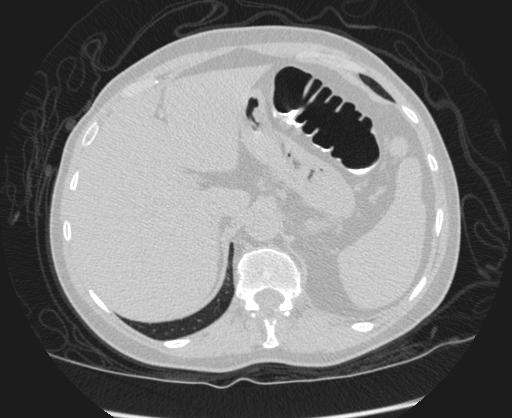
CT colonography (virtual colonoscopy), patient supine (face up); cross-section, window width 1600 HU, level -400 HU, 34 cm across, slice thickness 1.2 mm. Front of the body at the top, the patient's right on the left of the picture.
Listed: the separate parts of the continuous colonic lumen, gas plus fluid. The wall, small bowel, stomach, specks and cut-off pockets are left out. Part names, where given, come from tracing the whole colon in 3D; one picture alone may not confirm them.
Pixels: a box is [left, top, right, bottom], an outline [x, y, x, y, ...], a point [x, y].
Height: about 14 cm above the iliac crests. The open lumen of the colon shows in one place.
1. Splenic flexure running into the transverse colon, on the patient's left: outline [287, 67, 310, 75, 302, 99, 315, 80, 321, 83, 305, 104, 296, 108, 295, 121, 324, 88, 330, 90, 324, 103, 334, 96, 341, 99, 335, 113, 350, 103, 360, 114, 358, 121, 370, 120, 369, 132, 378, 155, 367, 172, 349, 171, 340, 157, 332, 155, 333, 145, 324, 147, 314, 142, 319, 128, 305, 132, 306, 119, 294, 126, 273, 113, 275, 78]; 2.6 cm wide; fluid fills about 10%, tagged (710 HU), fluid at [273, 108, 301, 126] and [348, 165, 373, 173].
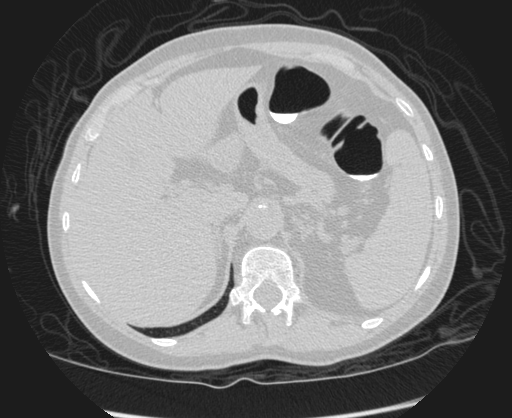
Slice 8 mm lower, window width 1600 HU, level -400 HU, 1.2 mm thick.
Colon lumen: 3 pieces.
1. Transverse colon near the splenic flexure, near the midline: [270, 67, 329, 122]; 2.8 cm wide; about 10% fluid, tagged bright, near 2670 HU, up to 8 mm deep, fluid at [271, 111, 296, 122].
2. Splenic flexure, on the patient's left: [323, 118, 341, 137]; 0.7 cm wide; no fluid.
3. Splenic flexure, on the patient's left: [332, 116, 381, 179]; 2.7 cm wide; fluid fills about 5%, contrast-tagged, about 1110 HU, up to 5 mm deep, fluid at [349, 172, 377, 179].
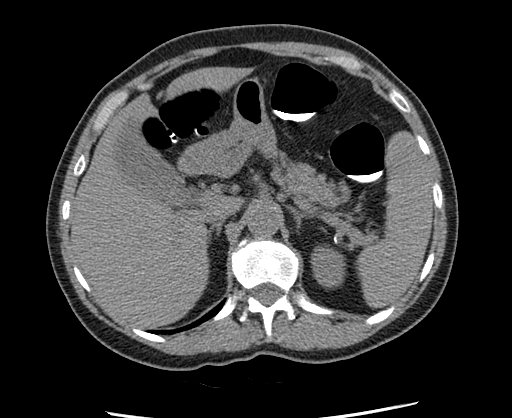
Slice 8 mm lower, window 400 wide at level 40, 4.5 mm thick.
Colon lumen: 4 pieces.
1. Right colic (hepatic) flexure, on the patient's right: [146, 121, 167, 145]; 1.1 cm wide; no fluid.
2. Right colic (hepatic) flexure, on the patient's right: outline [197, 95, 200, 95, 207, 103, 207, 113, 205, 112, 197, 119, 198, 128, 197, 124, 190, 123, 190, 129, 186, 134, 179, 135, 162, 118, 161, 111, 169, 104, 177, 105, 179, 101, 184, 101, 187, 100, 189, 96]; 1.7 cm wide; no fluid.
3. Transverse colon near the splenic flexure, near the midline: [272, 64, 325, 120]; 3.2 cm wide; fluid fills about 10%, contrast-tagged, about 1460 HU, up to 8 mm deep, fluid at [275, 109, 314, 120].
4. Descending colon near the splenic flexure, on the patient's left: [331, 125, 382, 180]; 3.0 cm wide; fluid fills about 10%, contrast-tagged, about 910 HU, up to 8 mm deep, fluid at [347, 169, 381, 180].